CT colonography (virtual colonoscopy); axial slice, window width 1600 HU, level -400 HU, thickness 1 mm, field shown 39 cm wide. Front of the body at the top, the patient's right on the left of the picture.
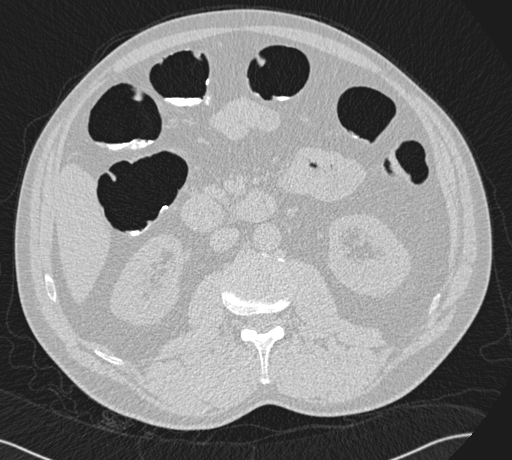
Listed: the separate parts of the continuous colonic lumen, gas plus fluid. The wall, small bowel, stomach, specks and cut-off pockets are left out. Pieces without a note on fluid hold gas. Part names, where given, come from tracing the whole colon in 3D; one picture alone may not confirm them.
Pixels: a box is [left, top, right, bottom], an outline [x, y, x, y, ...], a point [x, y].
The fluid lies against the posterior wall of the bowel, so the patient is supine (lying on the back).
The slice lies about 8 cm above the iliac crests. 6 separate pieces of colon lumen.
1. Right colic (hepatic) flexure, on the patient's right: [89, 84, 160, 149]; 4.1 cm wide; fluid fills about 10%, tagged bright, near 610 HU, up to 9 mm deep, fluid at [96, 138, 153, 149].
2. Ascending colon near the right colic (hepatic) flexure, on the patient's right: [97, 151, 187, 230]; 4.0 cm wide; gas, with bright residue at its wall.
3. Transverse colon, on the patient's right: [150, 51, 208, 105]; 3.6 cm wide; fluid fills about 10%, tagged (1060 HU), up to 7 mm deep, fluid at [166, 97, 201, 105].
4. Transverse colon, near the midline: [248, 46, 308, 100]; 3.3 cm wide; a little fluid, tagged bright, near 870 HU, up to 5 mm deep, fluid at [275, 95, 289, 100].
5. Transverse colon, on the patient's left: [338, 87, 395, 141]; 3.6 cm wide.
6. Descending colon, on the patient's left: [396, 141, 427, 183]; 2.0 cm wide.